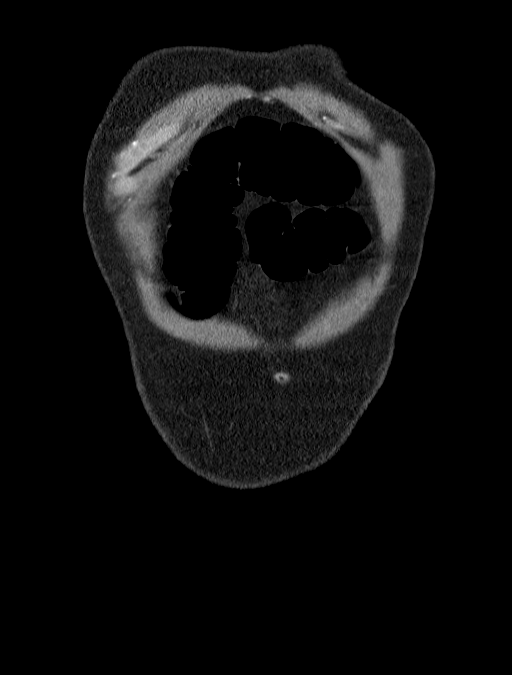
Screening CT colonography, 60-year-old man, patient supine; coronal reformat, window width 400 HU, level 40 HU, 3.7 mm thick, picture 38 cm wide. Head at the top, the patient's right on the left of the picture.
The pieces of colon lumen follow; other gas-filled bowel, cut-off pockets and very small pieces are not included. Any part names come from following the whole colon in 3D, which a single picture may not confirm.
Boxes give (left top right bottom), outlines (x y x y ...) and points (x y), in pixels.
The open lumen of the colon shows in 2 places.
1. Transverse colon, across the midline: outline (253 119 276 125 279 133 287 126 315 132 336 147 353 169 351 192 313 204 298 195 264 194 242 184 238 157 235 182 226 183 240 188 241 197 228 203 229 211 219 212 233 217 227 227 239 238 236 257 225 261 233 271 228 283 219 284 225 289 222 302 211 311 192 312 188 290 166 270 166 247 176 244 170 231 182 226 172 219 183 210 173 206 176 186 196 168 193 158 205 141); 5.0 cm wide; gas-filled, no fluid.
2. Sigmoid colon, on the patient's left: (247 205 363 279); 3.1 cm wide; gas-filled, no fluid.